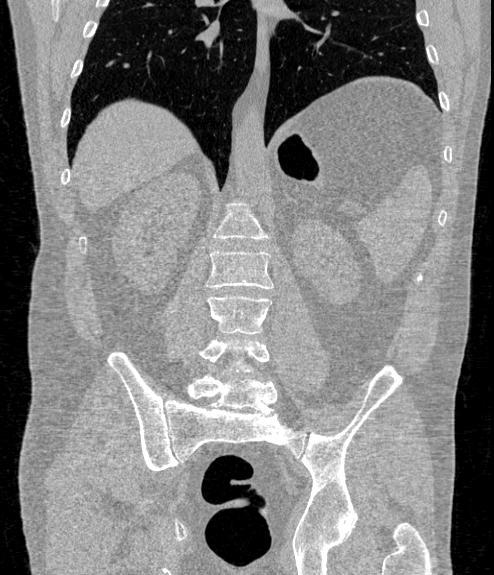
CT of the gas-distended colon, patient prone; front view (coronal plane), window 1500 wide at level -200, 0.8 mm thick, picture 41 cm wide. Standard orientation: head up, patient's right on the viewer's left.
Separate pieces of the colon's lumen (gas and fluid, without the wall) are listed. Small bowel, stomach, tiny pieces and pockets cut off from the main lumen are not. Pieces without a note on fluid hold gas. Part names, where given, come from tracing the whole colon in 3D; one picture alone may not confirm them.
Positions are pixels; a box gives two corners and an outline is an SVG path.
The open lumen of the colon shows in one place.
1. Rectum, near the midline: outline M223 456L240 458L252 468L250 477L231 478L229 484L249 485L246 490H254L253 493L262 498L263 504L257 507V512L265 520L270 537L267 550L243 565L224 560L206 540L205 531L214 515L251 503L249 497L242 495L220 503L204 498L205 472Z; 4.6 cm wide.